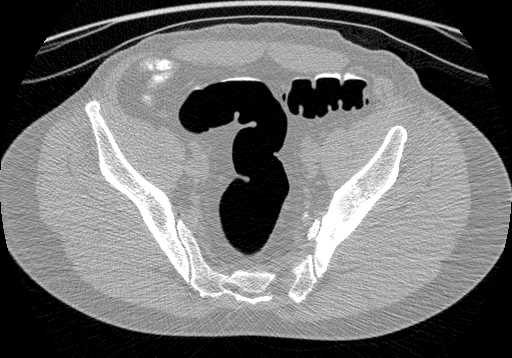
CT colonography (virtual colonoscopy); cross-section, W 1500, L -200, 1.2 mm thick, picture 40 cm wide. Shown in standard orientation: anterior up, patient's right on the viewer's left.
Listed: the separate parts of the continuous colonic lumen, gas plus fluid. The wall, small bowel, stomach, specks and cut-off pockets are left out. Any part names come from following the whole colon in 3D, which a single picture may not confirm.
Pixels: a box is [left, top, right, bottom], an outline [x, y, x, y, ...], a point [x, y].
Patient prone (face down): fluid settles along the anterior wall.
Level: about 10 cm below the top of the iliac crests. The open lumen of the colon shows in 2 places.
1. Sigmoid colon near the rectum, near the midline: outline [232, 77, 257, 78, 286, 118, 282, 144, 272, 154, 281, 163, 288, 190, 265, 242, 247, 253, 227, 238, 220, 204, 233, 181, 250, 181, 249, 176, 236, 171, 233, 143, 240, 130, 254, 128, 257, 122, 252, 119, 241, 123, 240, 113, 235, 110, 230, 121, 196, 132, 185, 127, 179, 115, 192, 92]; 4.4 cm wide; a little fluid, contrast-tagged, about 500 HU, up to 4 mm deep, fluid at [226, 77, 258, 81].
2. Sigmoid colon, on the patient's left: [288, 73, 365, 117]; 2.2 cm wide; 10% of it is fluid, tagged (570 HU), fluid at [315, 73, 361, 84].